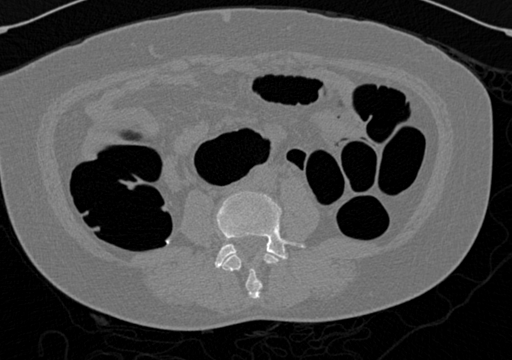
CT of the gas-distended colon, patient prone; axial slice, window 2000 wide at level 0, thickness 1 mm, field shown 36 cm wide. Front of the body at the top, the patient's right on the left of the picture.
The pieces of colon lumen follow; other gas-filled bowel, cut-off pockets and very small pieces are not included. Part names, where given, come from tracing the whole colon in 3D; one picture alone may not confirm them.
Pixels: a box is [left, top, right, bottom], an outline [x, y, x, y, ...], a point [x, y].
Height: about 3 cm above the iliac crests. Colon lumen: 5 pieces.
1. Stretch from the ascending colon to the cecum, on the patient's right: [70, 146, 171, 250]; 4.2 cm wide; gas-filled, no fluid.
2. Sigmoid colon, near the midline: [195, 129, 269, 185]; 3.2 cm wide; no fluid.
3. Descending colon, on the patient's left: [337, 196, 388, 239]; 3.0 cm wide; gas only.
4. Transverse colon, on the patient's left: [354, 85, 409, 141]; 2.4 cm wide; gas only.
5. Descending colon, on the patient's left: [379, 127, 424, 194]; 2.7 cm wide; gas-filled, no fluid.
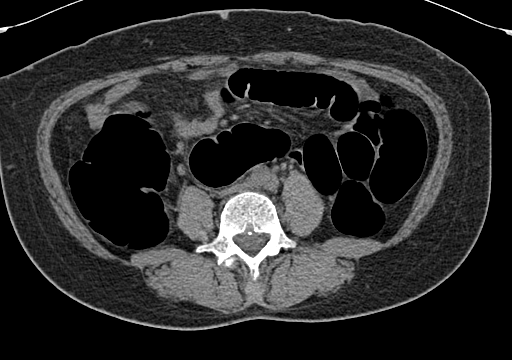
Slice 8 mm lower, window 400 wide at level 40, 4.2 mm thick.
The open lumen of the colon shows in 4 places.
1. Cecum near the ascending colon, on the patient's right: [70, 101, 168, 247]; 4.5 cm wide; fluid fills about 5%, untagged (10 HU), up to 13 mm deep, fluid at [112, 101, 146, 118].
2. Sigmoid colon, near the midline: outline [239, 125, 251, 125, 269, 132, 279, 131, 287, 137, 287, 147, 272, 158, 245, 168, 228, 183, 205, 183, 191, 167, 194, 148, 200, 142, 209, 140, 221, 149, 223, 145, 219, 135, 227, 132, 232, 136, 233, 129]; 2.6 cm wide; no fluid.
3. Descending colon, on the patient's left: [332, 182, 382, 234]; 2.8 cm wide; gas-filled, no fluid.
4. Descending colon, on the patient's left: [371, 113, 425, 201]; 2.9 cm wide; no fluid.
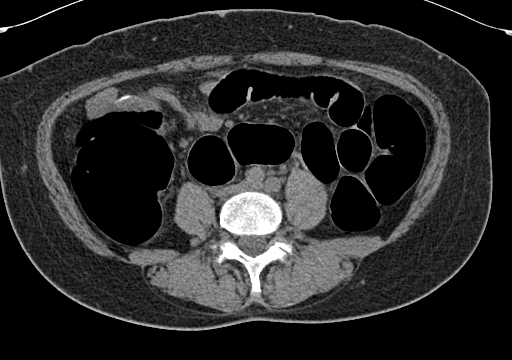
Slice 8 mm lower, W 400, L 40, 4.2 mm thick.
The open lumen of the colon shows in 5 places.
1. Cecum near the ascending colon, on the patient's right: [72, 90, 172, 243]; 5.3 cm wide; 15% of it is fluid, not tagged, about 30 HU, fluid at [82, 90, 162, 129].
2. Sigmoid colon, on the patient's right: [189, 137, 233, 184]; 2.8 cm wide; gas only.
3. Sigmoid colon, near the midline: [229, 124, 292, 162]; 2.5 cm wide; gas only.
4. Descending colon, on the patient's left: [332, 177, 377, 228]; 2.7 cm wide; gas only.
5. Descending colon, on the patient's left: outline [387, 97, 400, 100, 415, 113, 423, 129, 424, 147, 413, 181, 394, 200, 383, 203, 366, 176, 379, 157, 400, 155, 393, 150, 398, 147, 394, 142, 383, 146, 378, 143, 375, 111, 378, 103]; 2.8 cm wide; gas-filled, no fluid.